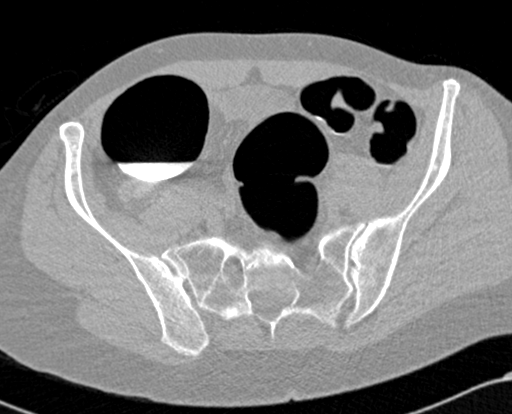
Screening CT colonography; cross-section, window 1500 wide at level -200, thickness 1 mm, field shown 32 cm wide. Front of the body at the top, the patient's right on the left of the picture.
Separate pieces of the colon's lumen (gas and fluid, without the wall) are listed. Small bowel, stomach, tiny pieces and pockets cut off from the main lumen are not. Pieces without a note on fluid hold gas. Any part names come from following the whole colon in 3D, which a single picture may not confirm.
Pixels: a box is [left, top, right, bottom], an outline [x, y, x, y, ...], a point [x, y].
Position: supine (face up), as the fluid layers on the posterior side.
Height: about 8 cm below the iliac crests. The open lumen of the colon shows in 4 places.
Cecum, on the patient's right, at [102, 76, 208, 181]: 6.1 cm wide, fluid fills about 15%, tagged bright, near 1450 HU, up to 14 mm deep, fluid at [116, 160, 193, 181]. Sigmoid colon near the rectum, near the midline, at [233, 113, 327, 239]: 4.0 cm wide. Sigmoid colon, on the patient's left, at outline [337, 77, 358, 78, 374, 94, 369, 106, 359, 109, 345, 100, 340, 88, 335, 91, 329, 102, 330, 108, 341, 109, 353, 118, 350, 127, 345, 131, 336, 131, 324, 117, 307, 110, 301, 102, 301, 94, 305, 88]: 1.8 cm wide. Sigmoid colon, on the patient's left, at [370, 101, 415, 162]: 1.9 cm wide.